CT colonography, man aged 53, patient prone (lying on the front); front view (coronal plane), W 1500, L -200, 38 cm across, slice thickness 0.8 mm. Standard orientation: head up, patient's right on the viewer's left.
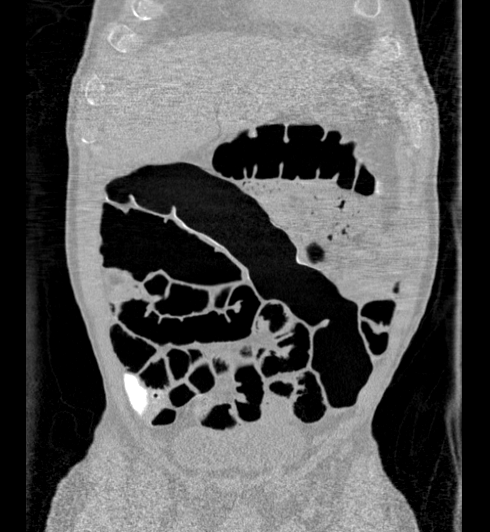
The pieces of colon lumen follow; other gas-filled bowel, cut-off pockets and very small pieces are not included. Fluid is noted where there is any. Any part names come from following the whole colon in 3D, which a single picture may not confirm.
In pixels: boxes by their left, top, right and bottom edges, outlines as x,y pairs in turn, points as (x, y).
The open lumen of the colon shows in 4 places.
1. Colon, on the patient's right: outline (104,204,125,215,132,209,162,218,165,224,172,221,215,253,223,254,239,269,240,278,197,283,174,278,158,268,139,280,128,269,105,266,100,250,104,244); 4.7 cm wide; gas, with bright residue at its wall.
2. Colon, across the midline: outline (177,163,196,166,253,198,269,222,286,234,295,249,295,263,319,272,342,298,356,306,357,332,371,370,351,405,331,405,321,374,312,367,314,336,316,330,329,324,325,318,310,324,282,300,263,298,247,266,210,235,187,226,174,212,164,214,140,207,133,198,125,203,109,200,106,187,110,181,145,166); 4.4 cm wide; gas, with bright residue at its wall.
3. Colon, on the patient's left: (l=213, t=125, r=354, b=188); 3.0 cm wide.
4. Colon, on the patient's left: (l=355, t=166, r=373, b=194); 1.4 cm wide.